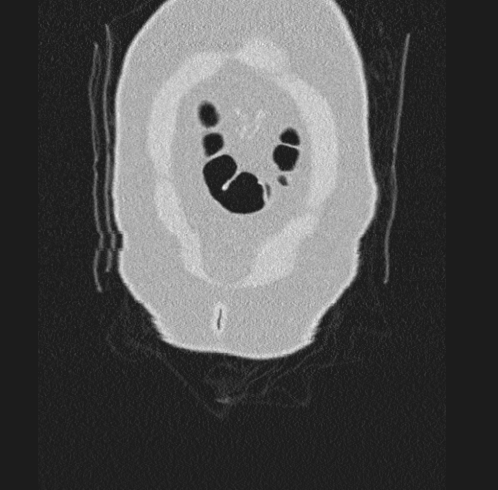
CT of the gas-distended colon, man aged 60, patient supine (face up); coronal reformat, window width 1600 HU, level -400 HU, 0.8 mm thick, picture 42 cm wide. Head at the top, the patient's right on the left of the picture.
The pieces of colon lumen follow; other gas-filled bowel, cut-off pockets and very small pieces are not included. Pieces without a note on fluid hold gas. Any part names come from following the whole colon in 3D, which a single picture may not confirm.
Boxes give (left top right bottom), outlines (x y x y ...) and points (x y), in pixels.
Colon lumen: 5 pieces.
| Part | Side | Place | Width |
| --- | --- | --- | --- |
| transverse colon | on the patient's right | (200 105 216 125) | 1.1 cm |
| transverse colon | near the midline | outline (222 155 228 155 236 167 234 173 225 180 220 189 227 190 232 181 241 173 253 175 261 186 263 203 260 208 244 213 235 212 211 194 203 170 207 163) | 2.9 cm |
| transverse colon | on the patient's right | (204 134 222 154) | 1.4 cm |
| transverse colon | near the midline | (274 145 297 170) | 1.7 cm |
| transverse colon | on the patient's left | (281 130 298 144) | 1.0 cm |